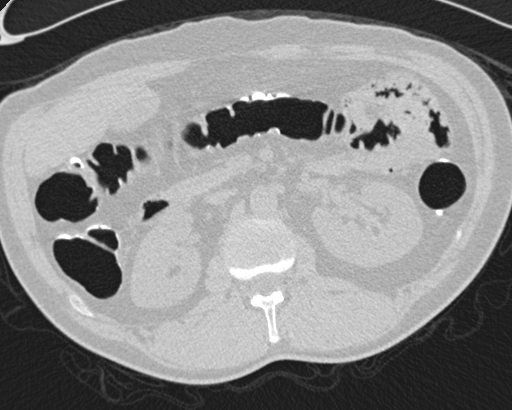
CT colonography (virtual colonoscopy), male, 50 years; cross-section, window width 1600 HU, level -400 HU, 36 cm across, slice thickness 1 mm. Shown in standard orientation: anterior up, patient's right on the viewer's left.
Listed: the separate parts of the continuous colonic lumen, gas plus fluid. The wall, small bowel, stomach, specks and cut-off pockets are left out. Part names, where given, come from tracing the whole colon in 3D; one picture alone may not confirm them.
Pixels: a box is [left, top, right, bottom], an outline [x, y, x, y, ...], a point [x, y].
Position: prone (lying on the front), as the fluid layers on the front side.
The slice lies about 10 cm above the iliac crests. The open lumen of the colon shows in 6 places.
| Part | Side | Place | Width | Content |
| --- | --- | --- | --- | --- |
| transverse colon | on the patient's right | [35, 173, 96, 221] | 3.0 cm | gas only |
| ascending colon | on the patient's right | outline [61, 234, 80, 235, 83, 240, 114, 256, 120, 271, 120, 282, 114, 293, 98, 297, 63, 270, 54, 253, 54, 243] | 2.9 cm | 5% of it is fluid, contrast-tagged, about 400 HU, up to 5 mm deep, fluid at [57, 234, 79, 240] |
| transverse colon | on the patient's right | outline [100, 144, 111, 145, 114, 155, 118, 153, 117, 147, 120, 146, 125, 147, 130, 154, 131, 167, 125, 172, 124, 180, 121, 176, 117, 177, 118, 186, 114, 192, 110, 192, 109, 187, 100, 182, 98, 173, 88, 162, 95, 166, 100, 165, 93, 155] | 1.7 cm | no fluid |
| ascending colon | on the patient's right | outline [96, 224, 106, 225, 109, 227, 109, 230, 113, 232, 117, 242, 115, 248, 110, 247, 103, 241, 98, 240, 94, 236, 89, 234, 89, 227] | 1.1 cm | 25% of it is fluid, contrast-tagged, about 350 HU, up to 6 mm deep, fluid at [89, 224, 109, 231] |
| transverse colon | across the midline | outline [254, 93, 272, 96, 284, 93, 291, 99, 324, 104, 320, 134, 311, 139, 297, 138, 282, 133, 277, 126, 270, 126, 252, 134, 240, 134, 225, 146, 217, 141, 200, 147, 186, 140, 193, 125, 198, 126, 206, 138, 209, 113, 225, 108, 233, 118, 236, 114, 233, 105] | 2.6 cm | about 5% fluid, contrast-tagged, about 610 HU, up to 8 mm deep, fluid at [240, 93, 290, 103] |
| descending colon | on the patient's left | [419, 159, 464, 208] | 2.9 cm | under 5% fluid, tagged (440 HU), up to 3 mm deep, fluid at [438, 159, 450, 163] |
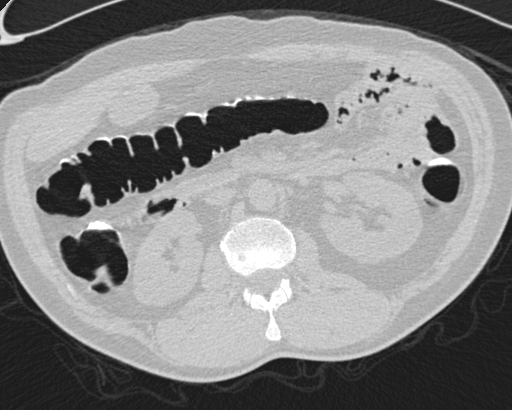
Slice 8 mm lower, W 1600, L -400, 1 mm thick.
The open lumen of the colon shows in 3 places.
| Part | Side | Place | Width | Content |
| --- | --- | --- | --- | --- |
| transverse colon | across the midline | outline [248, 96, 320, 103, 327, 118, 314, 129, 273, 128, 240, 138, 227, 150, 220, 145, 200, 166, 183, 155, 179, 173, 171, 169, 169, 179, 156, 177, 146, 191, 132, 190, 128, 178, 127, 190, 121, 186, 122, 196, 113, 202, 96, 204, 85, 181, 77, 199, 87, 201, 89, 209, 81, 215, 51, 213, 38, 203, 38, 189, 49, 189, 63, 163, 75, 166, 82, 162, 78, 154, 91, 156, 95, 141, 111, 147, 114, 139, 123, 139, 133, 157, 132, 137, 149, 137, 157, 151, 155, 135, 167, 127, 180, 149, 176, 125, 182, 118, 198, 117, 204, 126, 208, 111, 235, 108] | 3.0 cm | under 5% fluid, about 170 HU, up to 4 mm deep, fluid at [239, 96, 268, 101] |
| ascending colon | on the patient's right | outline [93, 222, 103, 222, 115, 233, 117, 240, 114, 242, 122, 250, 127, 268, 120, 283, 115, 283, 106, 263, 96, 267, 92, 271, 94, 277, 87, 279, 74, 273, 63, 257, 62, 240, 69, 236, 78, 243, 82, 234, 87, 231, 88, 225] | 2.5 cm | about 10% fluid, tagged bright, near 900 HU, up to 8 mm deep, fluid at [87, 222, 111, 232] |
| descending colon | on the patient's left | [423, 158, 458, 201] | 2.3 cm | about 10% fluid, contrast-tagged, about 810 HU, up to 6 mm deep, fluid at [429, 158, 450, 166] |
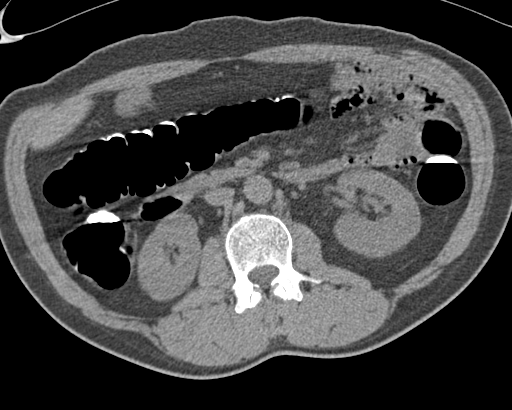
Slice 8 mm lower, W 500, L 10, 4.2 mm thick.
Colon lumen: 3 pieces.
| Part | Side | Place | Width | Content |
| --- | --- | --- | --- | --- |
| transverse colon | on the patient's right | outline [289, 99, 298, 103, 293, 123, 250, 134, 228, 149, 221, 147, 202, 168, 192, 168, 185, 159, 186, 171, 182, 176, 173, 174, 170, 184, 165, 180, 161, 185, 155, 182, 148, 193, 131, 193, 127, 183, 125, 193, 120, 190, 116, 198, 94, 206, 82, 192, 75, 201, 65, 204, 56, 204, 45, 194, 44, 187, 51, 175, 64, 170, 95, 142, 120, 138, 128, 148, 128, 135, 147, 135, 153, 140, 157, 126, 172, 126, 178, 137, 178, 121, 183, 118, 207, 116, 221, 108, 260, 101, 276, 105] | 3.5 cm | gas-filled; some tagged residue lies along the wall |
| ascending colon | on the patient's right | outline [100, 211, 114, 215, 121, 224, 122, 236, 116, 253, 128, 263, 126, 277, 113, 287, 104, 286, 93, 276, 81, 271, 78, 255, 75, 253, 72, 258, 65, 244, 69, 235, 84, 227, 88, 218] | 2.9 cm | 10% of it is fluid, tagged bright, near 1040 HU, up to 11 mm deep, fluid at [85, 211, 118, 226] |
| descending colon | on the patient's left | [419, 156, 463, 202] | 3.0 cm | fluid fills about 10%, tagged (980 HU), up to 6 mm deep, fluid at [428, 156, 454, 164] |